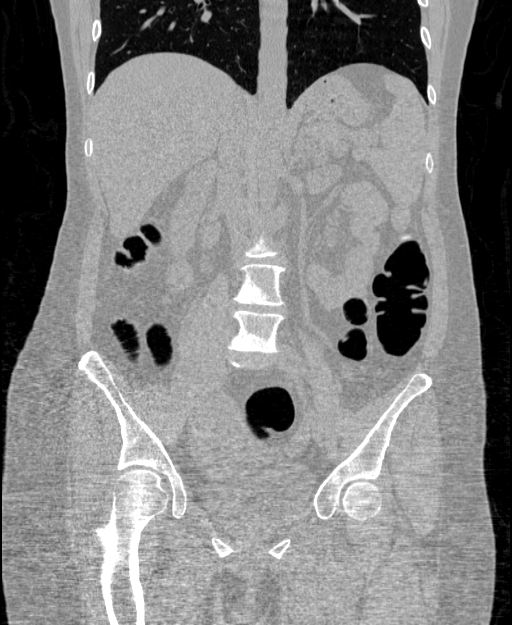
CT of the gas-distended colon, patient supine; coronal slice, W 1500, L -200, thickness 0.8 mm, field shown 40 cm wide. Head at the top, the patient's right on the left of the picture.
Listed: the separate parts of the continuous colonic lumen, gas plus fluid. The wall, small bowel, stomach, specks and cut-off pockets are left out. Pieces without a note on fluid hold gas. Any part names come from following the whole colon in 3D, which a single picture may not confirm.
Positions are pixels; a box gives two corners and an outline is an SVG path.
4 separate pieces of colon lumen.
Ascending colon, on the patient's right, at outline M132 237H139L142 239L144 245L146 246L143 251V258L133 260L129 265L117 263V254L124 255L125 258L129 260L133 259L130 250L124 246V242L126 239Z: 1.2 cm wide. Ascending colon, on the patient's right, at x1=141 y1=225 x2=159 y2=241: 0.9 cm wide. Upper rectum or lowest sigmoid colon, near the midline, at x1=246 y1=388 x2=293 y2=436: 3.0 cm wide. Descending colon near the sigmoid colon, on the patient's left, at x1=373 y1=241 x2=428 y2=355: 3.3 cm wide.